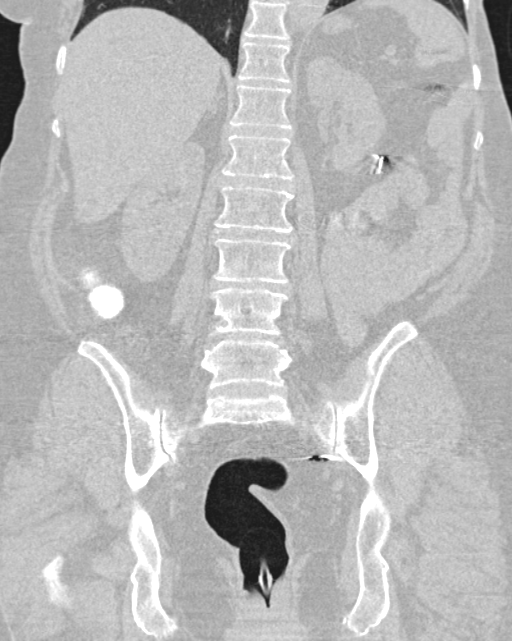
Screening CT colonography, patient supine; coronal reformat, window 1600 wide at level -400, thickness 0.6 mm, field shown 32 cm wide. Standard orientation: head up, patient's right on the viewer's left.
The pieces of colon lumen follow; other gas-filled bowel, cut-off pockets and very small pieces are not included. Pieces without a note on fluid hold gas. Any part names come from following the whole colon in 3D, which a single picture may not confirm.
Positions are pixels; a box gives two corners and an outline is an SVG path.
2 separate pieces of colon lumen.
1. Loop of colon, on the patient's right: x1=89 y1=285 x2=121 y2=318; 1.7 cm wide; fluid-filled, almost no gas, tagged bright, near 1420 HU.
2. Loop of colon, near the midline: outline M238 459H265L280 464L285 472L283 484L276 488L256 483L247 487L284 531L287 561L276 579L267 560L259 558L256 582L268 597V605L254 586L245 588L240 548L219 535L206 518L208 490L216 471Z; 3.2 cm wide.